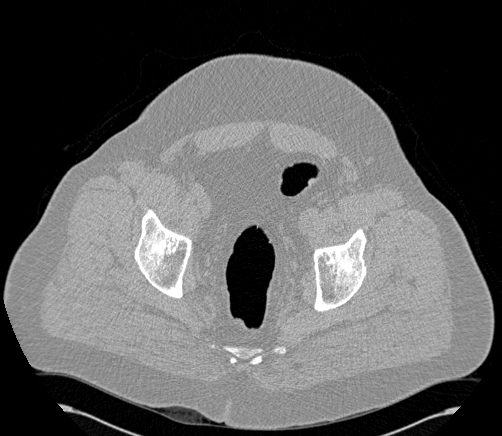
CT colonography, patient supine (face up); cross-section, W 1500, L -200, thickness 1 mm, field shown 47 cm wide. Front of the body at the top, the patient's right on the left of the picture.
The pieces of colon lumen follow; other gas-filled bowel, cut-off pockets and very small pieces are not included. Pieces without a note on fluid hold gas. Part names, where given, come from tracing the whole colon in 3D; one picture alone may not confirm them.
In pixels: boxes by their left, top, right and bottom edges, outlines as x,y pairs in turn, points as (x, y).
Height: about 13 cm below the top of the iliac crests. The open lumen of the colon shows in 2 places.
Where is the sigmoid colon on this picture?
On the patient's left, (l=281, t=163, r=316, b=195), 2.3 cm wide.
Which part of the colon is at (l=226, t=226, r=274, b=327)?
Rectum, 4.2 cm wide.
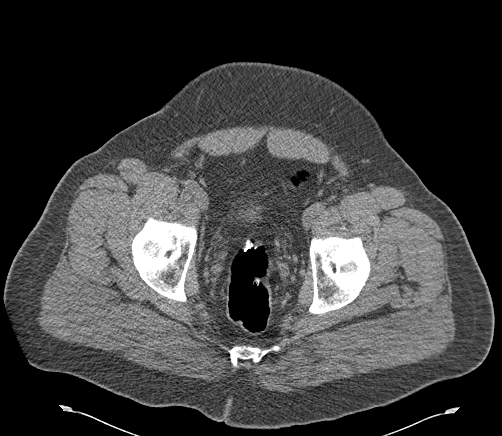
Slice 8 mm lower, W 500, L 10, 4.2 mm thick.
The open lumen of the colon shows in one place.
1. Rectum, near the midline: (l=229, t=249, r=268, b=330); 3.2 cm wide; gas, with bright residue at its wall.
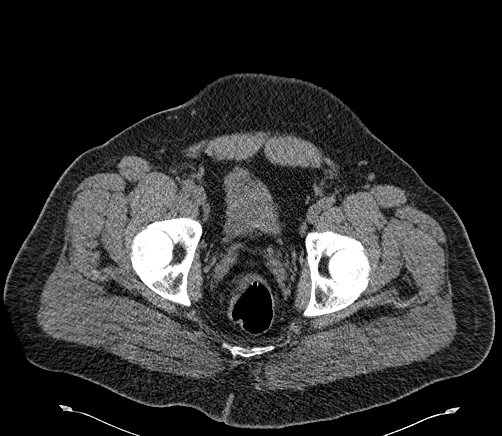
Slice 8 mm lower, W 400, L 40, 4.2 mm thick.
One piece of colon lumen.
1. Rectum, near the midline: (l=233, t=285, r=271, b=331); 3.0 cm wide.